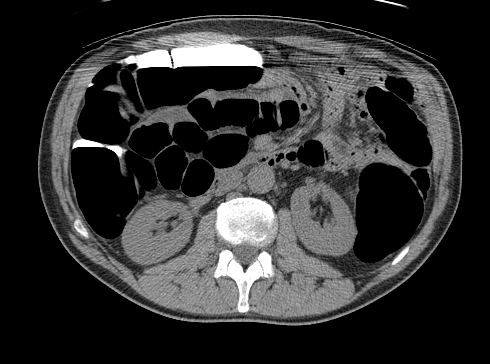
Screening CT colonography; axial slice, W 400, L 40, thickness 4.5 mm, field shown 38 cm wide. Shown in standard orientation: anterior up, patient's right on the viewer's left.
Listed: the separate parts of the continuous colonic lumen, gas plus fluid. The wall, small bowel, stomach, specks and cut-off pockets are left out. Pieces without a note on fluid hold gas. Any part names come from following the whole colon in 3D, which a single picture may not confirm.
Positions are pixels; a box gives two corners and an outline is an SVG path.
Patient prone (face down): fluid settles along the front wall.
Height: about 7 cm above the iliac crests. Colon lumen: 9 pieces.
1. Loop of colon, on the patient's right: outline M95 86L97 93L112 95L127 132L118 142L93 141L103 148L113 147L119 177L131 198L134 191L136 196L127 212H106L122 224L113 236L99 233L87 219L72 170L74 144L89 139L81 133L79 122L87 104V91Z; 3.6 cm wide; about 5% fluid, contrast-tagged, about 930 HU, up to 9 mm deep, fluid at x1=73 y1=139 x2=104 y2=149.
2. Loop of colon, on the patient's right: x1=94 y1=66 x2=114 y2=80; 0.9 cm wide.
3. Loop of colon, on the patient's right: x1=124 y1=75 x2=134 y2=89; 0.5 cm wide.
4. Loop of colon, on the patient's right: outline M129 153L139 157L149 165L154 177L153 183L148 188L141 182L133 166Z; 1.1 cm wide.
5. Loop of colon, on the patient's right: x1=139 y1=44 x2=260 y2=105; 4.0 cm wide; 45% of it is fluid, contrast-tagged, about 760 HU, up to 23 mm deep, fluid at x1=139 y1=44 x2=260 y2=72.
6. Loop of colon, on the patient's left: x1=355 y1=173 x2=421 y2=261; 4.7 cm wide.
7. Loop of colon, on the patient's left: outline M377 166L386 167L390 169L376 178L361 184L363 174L368 169Z; 0.9 cm wide.
8. Loop of colon, on the patient's left: outline M374 87L403 104L413 113L414 119L424 127L425 133L422 138L429 147V156L425 162L411 161L390 145L388 125L381 126L369 109L366 97L369 90Z; 2.8 cm wide.
9. Loop of colon, on the patient's left: x1=388 y1=82 x2=410 y2=96; 1.0 cm wide.